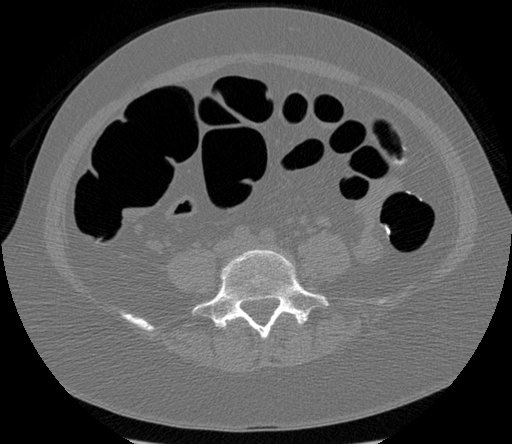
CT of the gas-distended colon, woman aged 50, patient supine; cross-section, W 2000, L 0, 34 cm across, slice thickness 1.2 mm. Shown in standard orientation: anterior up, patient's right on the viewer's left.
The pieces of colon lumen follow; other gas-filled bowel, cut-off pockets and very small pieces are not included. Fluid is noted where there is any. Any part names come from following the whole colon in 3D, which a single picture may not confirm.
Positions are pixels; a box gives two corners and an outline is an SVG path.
Height: at the top of the iliac crests. Colon lumen: 6 pieces.
| Part | Side | Place | Width | Content |
| --- | --- | --- | --- | --- |
| stretch from the ascending colon to the cecum | on the patient's right | outline M174 86L185 90L192 99L196 148L181 161L164 156L173 168L167 187L151 205L123 207L120 225L111 237L105 239L103 235L82 231L75 216L76 187L88 171L99 178L92 163L97 141L113 122L128 121L125 111L134 100L155 89Z | 4.7 cm | gas |
| sigmoid colon | on the patient's right | outline M206 98L211 99L217 103L238 122L219 124H211L205 122L200 116L199 107L201 101Z | 1.4 cm | gas |
| sigmoid colon | near the midline | x1=202 y1=127 x2=266 y2=207 | 3.5 cm | gas |
| sigmoid colon | near the midline | outline M234 76L256 80L265 86L264 97L272 104L271 113L266 119L254 121L246 117L229 106L222 93L214 88L219 79Z | 2.3 cm | gas |
| sigmoid colon | on the patient's left | outline M380 121L387 124L391 137L395 135V137L393 138V143H398L400 147V151L398 153L395 151L391 153L387 148H385L381 144L378 134L374 131L376 126L375 124Z | 0.8 cm | gas |
| descending colon near the sigmoid colon | on the patient's left | x1=380 y1=193 x2=433 y2=251 | 2.8 cm | gas, with bright residue at its wall |